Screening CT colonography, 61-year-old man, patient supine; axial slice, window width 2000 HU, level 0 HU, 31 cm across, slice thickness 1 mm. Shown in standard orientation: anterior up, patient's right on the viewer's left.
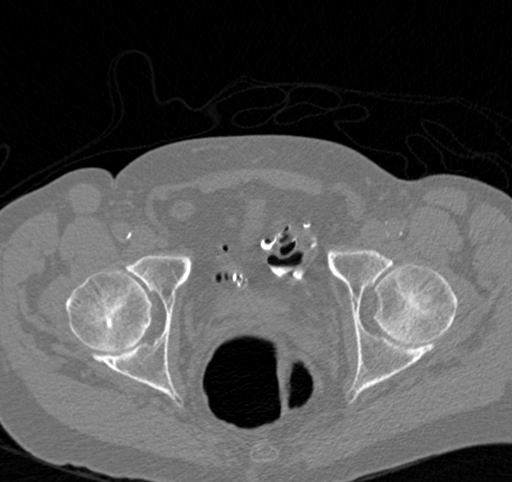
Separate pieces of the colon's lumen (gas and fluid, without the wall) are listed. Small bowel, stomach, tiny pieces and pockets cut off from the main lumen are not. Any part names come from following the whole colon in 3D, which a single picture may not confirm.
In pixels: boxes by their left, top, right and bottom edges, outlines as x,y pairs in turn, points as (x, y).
Height: about 16 cm below the top of the iliac crests. Colon lumen: 3 pieces.
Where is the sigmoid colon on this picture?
Near the midline, (l=268, t=254, r=300, b=264), 0.5 cm wide, no fluid.
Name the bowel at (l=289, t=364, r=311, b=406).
Rectosigmoid region, 1.3 cm wide, no fluid.
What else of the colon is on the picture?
Rectum, near the midline, (l=204, t=338, r=279, b=427), 4.3 cm wide, filled with gas.